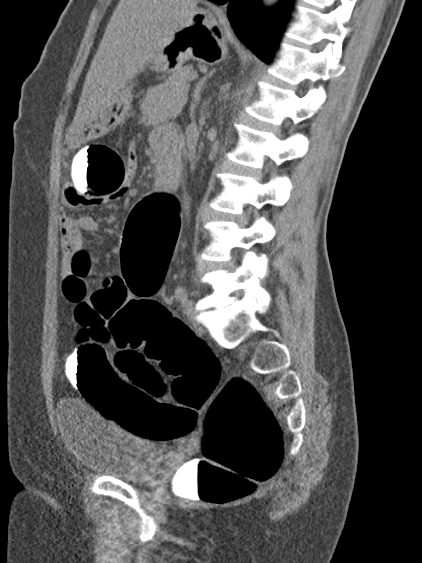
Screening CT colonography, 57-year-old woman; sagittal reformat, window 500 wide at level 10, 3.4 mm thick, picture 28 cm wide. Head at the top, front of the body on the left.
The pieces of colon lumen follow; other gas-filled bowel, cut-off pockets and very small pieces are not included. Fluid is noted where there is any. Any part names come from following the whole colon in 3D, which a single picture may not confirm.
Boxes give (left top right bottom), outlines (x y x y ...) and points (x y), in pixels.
Position: prone, as the fluid layers on the front side.
The plane lies 2 cm left of the midline. The open lumen of the colon shows in 6 places.
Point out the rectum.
Outline (194 460 205 462 225 473 235 475 252 484 252 489 241 496 222 502 201 496 193 498 179 495 174 491 176 474 180 468), 2.5 cm wide, 35% of it is fluid, tagged (1010 HU), up to 18 mm deep, fluid at (174 460 200 498); (204 381 282 479), 4.6 cm wide.
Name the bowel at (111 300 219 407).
Sigmoid colon, 2.7 cm wide.
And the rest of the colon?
Sigmoid colon, outline (91 345 103 351 121 382 157 405 195 413 192 427 175 437 157 439 135 433 108 418 67 375 68 358), 2.6 cm wide, fluid fills about 5%, tagged bright, near 1050 HU, up to 9 mm deep, fluid at (67 352 79 386).
Transverse colon, (72 147 122 192), 2.8 cm wide, fluid fills about 30%, tagged (890 HU), up to 13 mm deep, fluid at (72 147 90 187).
Sigmoid colon, (121 195 179 295), 3.5 cm wide.